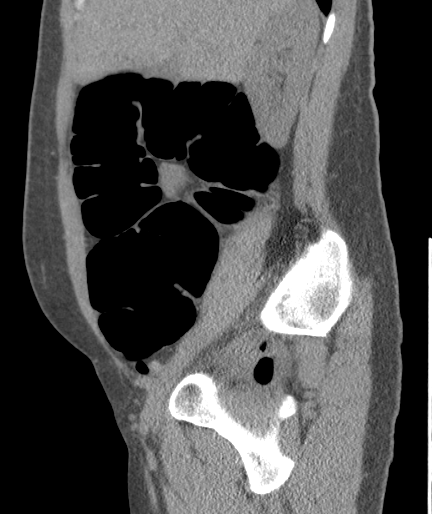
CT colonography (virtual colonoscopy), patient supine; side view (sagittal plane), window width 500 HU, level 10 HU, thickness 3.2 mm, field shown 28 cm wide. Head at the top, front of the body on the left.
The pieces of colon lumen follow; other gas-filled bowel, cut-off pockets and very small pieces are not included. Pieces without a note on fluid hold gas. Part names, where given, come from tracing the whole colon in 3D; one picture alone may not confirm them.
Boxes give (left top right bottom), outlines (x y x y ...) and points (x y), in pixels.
The plane lies 5 cm right of the midline. Colon lumen: 4 pieces.
Stretch from the transverse colon to the ascending colon at outline (129 76 166 82 172 92 183 84 232 87 225 106 244 97 257 136 252 145 265 146 274 156 270 179 263 187 235 187 197 174 191 148 203 139 202 130 184 138 183 156 154 154 145 135 143 102 130 96 128 104 137 112 133 142 143 152 135 161 151 161 156 175 155 181 137 185 158 188 159 196 123 229 94 234 83 205 105 192 79 196 74 178 77 168 95 170 104 163 74 160 78 102 88 87): 3.7 cm wide. Cecum near the ascending colon at outline (178 202 213 228 214 261 199 293 178 280 170 284 178 296 190 303 190 325 174 340 145 355 130 355 112 345 102 330 101 318 118 311 142 317 147 314 129 303 102 310 94 306 88 257 103 241 129 231 137 236 143 232 161 238 162 232 141 223 159 208): 4.5 cm wide. Ascending colon at outline (198 193 207 193 208 195 217 198 218 200 226 203 234 210 239 212 240 215 233 220 219 220 197 199 196 195): 1.1 cm wide. Ascending colon near the hepatic flexure at (213 188 250 207): 0.7 cm wide.